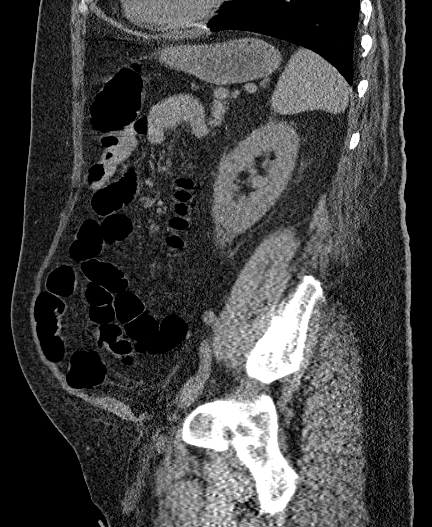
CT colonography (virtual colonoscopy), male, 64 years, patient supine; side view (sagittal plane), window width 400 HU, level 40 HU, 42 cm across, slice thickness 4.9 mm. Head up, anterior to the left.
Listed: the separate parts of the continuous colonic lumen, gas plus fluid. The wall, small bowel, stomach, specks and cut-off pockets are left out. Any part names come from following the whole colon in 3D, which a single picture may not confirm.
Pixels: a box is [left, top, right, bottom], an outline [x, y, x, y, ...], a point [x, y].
The plane lies 8 cm left of the midline. 7 separate pieces of colon lumen.
1. Loop of colon: outline [77, 352, 84, 352, 92, 361, 96, 362, 98, 368, 103, 374, 100, 382, 96, 382, 93, 378, 90, 378, 83, 385, 78, 387, 69, 383, 67, 378, 68, 375, 72, 377, 75, 376, 72, 370, 73, 366, 71, 359]; 2.2 cm wide; gas only.
2. Loop of colon: [91, 70, 140, 128]; 3.1 cm wide; filled with gas.
3. Loop of colon: outline [108, 325, 116, 327, 119, 332, 111, 337, 110, 342, 101, 333, 102, 329]; 1.2 cm wide; no fluid.
4. Loop of colon: [111, 341, 129, 352]; 0.9 cm wide; filled with gas.
5. Loop of colon: [170, 220, 186, 228]; 0.8 cm wide; filled with gas.
6. Loop of colon: [170, 239, 181, 245]; 0.7 cm wide; no fluid.
7. Loop of colon: [179, 180, 190, 186]; 0.6 cm wide; filled with gas.